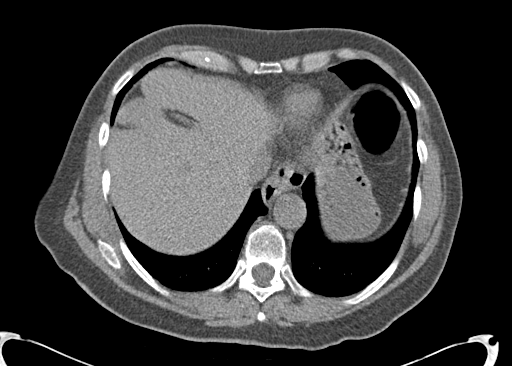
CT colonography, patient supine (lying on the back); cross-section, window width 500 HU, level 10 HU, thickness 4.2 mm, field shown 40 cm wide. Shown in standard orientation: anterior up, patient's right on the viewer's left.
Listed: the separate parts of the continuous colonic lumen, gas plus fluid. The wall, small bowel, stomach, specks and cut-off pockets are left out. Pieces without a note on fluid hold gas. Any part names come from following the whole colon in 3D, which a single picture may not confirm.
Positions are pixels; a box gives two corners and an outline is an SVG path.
Level: about 16 cm above the iliac crests. The open lumen of the colon shows in one place.
Colon, on the patient's left, at x1=355 y1=95 x2=398 y2=150: 3.2 cm wide.